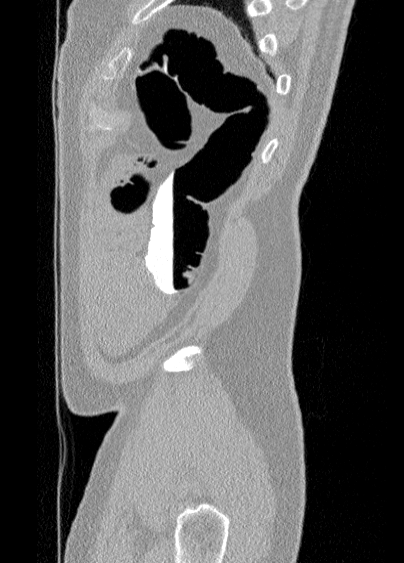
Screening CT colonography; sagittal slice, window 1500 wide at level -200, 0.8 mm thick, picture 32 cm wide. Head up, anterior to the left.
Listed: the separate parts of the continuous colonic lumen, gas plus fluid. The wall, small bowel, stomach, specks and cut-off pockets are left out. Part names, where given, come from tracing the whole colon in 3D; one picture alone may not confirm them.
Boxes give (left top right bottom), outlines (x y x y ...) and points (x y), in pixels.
The fluid lies against the anterior wall of the bowel, so the patient is prone.
The plane lies 14 cm left of the midline. 2 separate pieces of colon lumen.
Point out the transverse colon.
Outline (154 71 173 80 184 95 190 116 190 133 187 139 174 141 184 144 183 146 165 146 147 123 133 78), 3.3 cm wide, almost all gas.
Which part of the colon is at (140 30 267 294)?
Descending colon near the splenic flexure, 4.2 cm wide, fluid fills about 20%, tagged (780 HU), up to 25 mm deep, fluid at (145 172 176 294).